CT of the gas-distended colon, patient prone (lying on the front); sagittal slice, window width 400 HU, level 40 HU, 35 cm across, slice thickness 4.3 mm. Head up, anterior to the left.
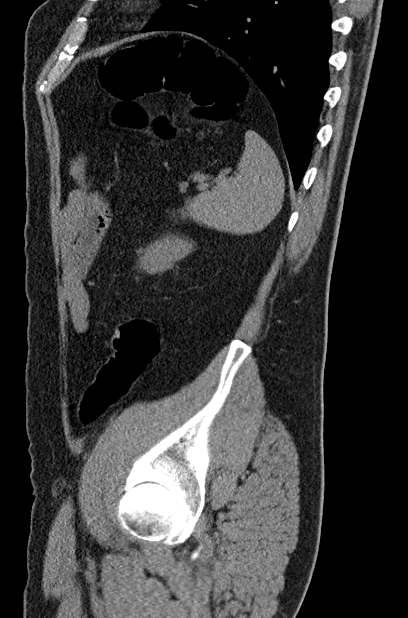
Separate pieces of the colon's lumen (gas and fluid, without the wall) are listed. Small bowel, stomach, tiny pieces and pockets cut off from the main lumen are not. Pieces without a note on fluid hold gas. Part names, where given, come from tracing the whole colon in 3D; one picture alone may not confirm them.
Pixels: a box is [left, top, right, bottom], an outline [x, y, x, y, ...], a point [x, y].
The plane lies 10 cm left of the midline. 4 separate pieces of colon lumen.
1. Colon: outline [135, 321, 148, 324, 154, 329, 157, 350, 121, 393, 91, 417, 85, 417, 82, 405, 86, 392, 97, 381, 99, 373, 120, 352, 115, 344, 123, 340, 123, 327]; 3.0 cm wide.
2. Colon: outline [171, 36, 179, 41, 176, 61, 182, 58, 188, 43, 195, 41, 209, 48, 214, 60, 227, 60, 242, 75, 246, 88, 242, 98, 233, 102, 233, 113, 215, 115, 212, 111, 216, 100, 195, 100, 194, 91, 184, 91, 180, 80, 167, 87, 170, 85, 163, 73, 157, 89, 143, 90, 131, 98, 119, 96, 105, 85, 108, 62, 118, 52, 152, 39, 165, 41]; 3.9 cm wide.
3. Colon: outline [125, 106, 133, 108, 139, 112, 140, 119, 138, 123, 130, 123, 129, 116, 123, 110, 121, 111, 120, 115, 123, 118, 124, 117, 123, 118, 125, 122, 122, 122, 120, 119, 119, 120, 116, 117, 115, 114, 119, 108]; 1.0 cm wide.
4. Colon: [159, 121, 169, 134]; 0.7 cm wide.